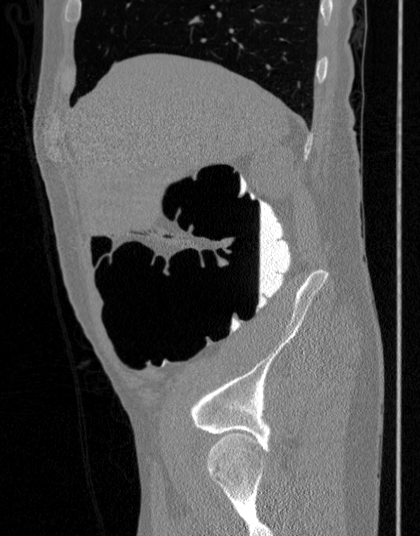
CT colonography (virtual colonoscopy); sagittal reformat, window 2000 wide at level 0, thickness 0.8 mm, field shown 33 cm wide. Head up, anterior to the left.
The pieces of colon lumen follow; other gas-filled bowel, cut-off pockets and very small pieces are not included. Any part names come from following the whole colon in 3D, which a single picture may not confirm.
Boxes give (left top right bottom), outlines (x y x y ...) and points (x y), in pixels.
Position: supine (face up), as the fluid layers on the back side.
The plane lies 10 cm right of the midline. Colon lumen: one piece.
| Part | Place | Width | Content |
| --- | --- | --- | --- |
| stretch from the right colic (hepatic) flexure to the cecum | outline (216 165 242 175 246 190 237 198 251 193 250 200 269 205 281 224 290 254 282 283 250 318 234 311 230 318 238 327 217 340 205 335 204 345 187 359 165 357 159 365 148 359 141 368 131 367 118 356 103 322 96 270 105 257 111 264 113 253 130 242 153 252 150 265 161 256 166 277 171 257 190 248 202 269 204 250 213 252 219 267 228 265 217 250 230 254 235 236 194 235 192 222 186 230 180 227 180 206 172 219 163 210 171 184 194 181 201 169) | 6.8 cm | about 10% fluid, tagged bright, near 990 HU, up to 28 mm deep, fluid at (238 175 246 194), (248 193 255 199), (255 200 290 311) and (228 319 239 332) |